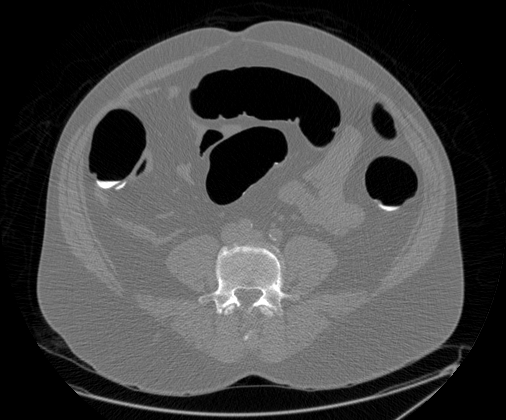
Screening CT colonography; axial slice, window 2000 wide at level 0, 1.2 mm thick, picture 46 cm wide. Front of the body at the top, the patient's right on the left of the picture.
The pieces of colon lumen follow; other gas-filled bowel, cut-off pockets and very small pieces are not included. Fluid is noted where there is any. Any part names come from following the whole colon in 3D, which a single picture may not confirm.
Pixels: a box is [left, top, right, bottom], an outline [x, y, x, y, ...], a point [x, y].
The fluid lies against the posterior wall of the bowel, so the patient is supine (lying on the back).
Height: at the iliac crests. The open lumen of the colon shows in 5 places.
1. Cecum, on the patient's right: [89, 110, 145, 188]; 4.7 cm wide; 5% of it is fluid, contrast-tagged, about 980 HU, up to 11 mm deep, fluid at [96, 177, 126, 188].
2. Sigmoid colon, across the midline: outline [243, 67, 276, 69, 307, 79, 319, 88, 339, 111, 338, 124, 330, 129, 334, 133, 331, 139, 315, 145, 302, 131, 298, 116, 293, 120, 261, 119, 243, 110, 232, 117, 219, 113, 210, 118, 193, 109, 191, 92, 205, 76]; 4.7 cm wide.
3. Sigmoid colon, across the midline: outline [254, 127, 281, 132, 286, 152, 237, 198, 217, 203, 211, 199, 206, 186, 210, 154, 223, 141]; 4.7 cm wide.
4. Sigmoid colon, on the patient's left: [366, 157, 416, 211]; 4.2 cm wide; about 5% fluid, tagged bright, near 610 HU, fluid at [375, 199, 398, 211].
5. Descending colon near the sigmoid colon, on the patient's left: outline [376, 104, 379, 105, 390, 116, 392, 120, 394, 129, 394, 135, 392, 137, 388, 138, 380, 134, 373, 123, 372, 116]; 1.7 cm wide.